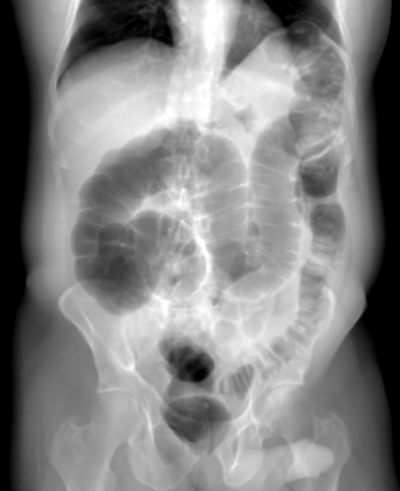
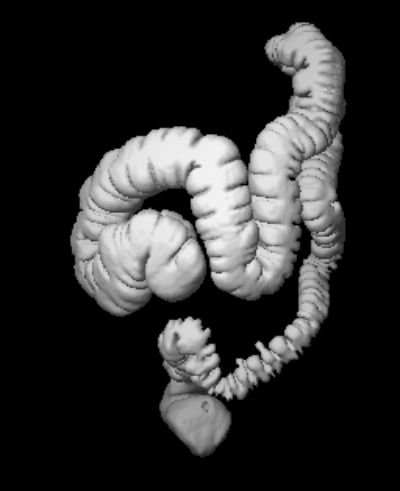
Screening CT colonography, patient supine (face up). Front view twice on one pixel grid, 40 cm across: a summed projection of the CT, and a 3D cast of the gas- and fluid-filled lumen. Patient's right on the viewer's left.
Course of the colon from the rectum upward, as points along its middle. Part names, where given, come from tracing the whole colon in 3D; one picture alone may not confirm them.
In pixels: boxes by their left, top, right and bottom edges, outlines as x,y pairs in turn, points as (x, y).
Rectum: (200, 447), (182, 418), (190, 385), (194, 372).
Rectosigmoid region: (194, 372), (193, 370), (179, 357).
Sigmoid colon: (179, 357), (173, 337), (197, 345), (204, 377), (232, 391), (266, 370), (295, 344), (307, 330).
Junction of the sigmoid and descending colon: (307, 330), (315, 301), (315, 280), (323, 266).
Descending colon: (323, 266), (332, 235), (329, 218), (317, 196), (321, 179), (322, 167), (321, 133), (309, 103), (319, 71), (299, 51).
Splenic flexure: (299, 51), (296, 45), (325, 66), (323, 84).
Transverse colon: (323, 84), (314, 121), (295, 139), (274, 162), (274, 201), (274, 239), (260, 275), (232, 265), (226, 230), (218, 190), (204, 158), (166, 161), (159, 165).
Right colic (hepatic) flexure: (159, 165), (132, 177), (113, 196).
Ascending colon: (113, 196), (103, 228), (106, 265), (123, 285), (130, 270).
Upper cecum or lowest ascending colon: (130, 270), (145, 241).
Cecum: (145, 241), (176, 257), (177, 266).
The colon measures 175 cm along its middle. It holds 2,520 mL of gas and 180 mL of fluid. The largest share of the fluid, 120 mL, is in the descending colon. The lumen is widest in the cecum (4.6 cm). The splenic flexure is 22 cm and the hepatic flexure 9 cm above the top of the iliac crests.